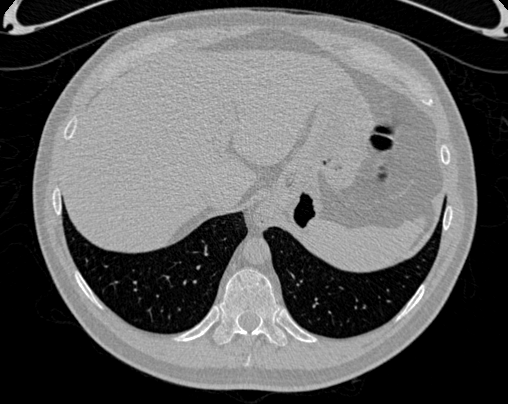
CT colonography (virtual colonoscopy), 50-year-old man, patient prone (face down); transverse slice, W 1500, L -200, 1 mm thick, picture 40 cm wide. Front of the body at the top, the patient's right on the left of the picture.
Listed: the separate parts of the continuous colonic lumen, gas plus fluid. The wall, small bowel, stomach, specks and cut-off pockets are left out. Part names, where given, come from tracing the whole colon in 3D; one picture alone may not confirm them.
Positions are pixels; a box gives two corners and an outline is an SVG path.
Height: about 22 cm above the top of the iliac crests. The open lumen of the colon shows in one place.
1. Splenic flexure, on the patient's left: x1=371 y1=135 x2=390 y2=149; 1.0 cm wide; gas only.